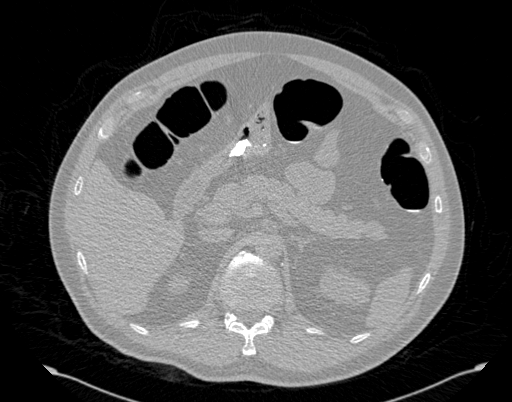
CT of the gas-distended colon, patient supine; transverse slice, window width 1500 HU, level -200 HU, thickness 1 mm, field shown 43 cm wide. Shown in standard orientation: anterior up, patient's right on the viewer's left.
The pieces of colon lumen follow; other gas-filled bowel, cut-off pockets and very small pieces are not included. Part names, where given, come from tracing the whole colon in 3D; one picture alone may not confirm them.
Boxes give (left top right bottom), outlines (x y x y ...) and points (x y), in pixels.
Level: about 16 cm above the iliac crests. 6 separate pieces of colon lumen.
1. Hepatic flexure, on the patient's right: (126 161 139 174); 0.9 cm wide; filled with gas.
2. Hepatic flexure, on the patient's right: (133 122 172 168); 2.9 cm wide; gas only.
3. Transverse colon near the hepatic flexure, on the patient's right: (157 87 210 136); 3.5 cm wide; filled with gas.
4. Transverse colon, on the patient's right: (201 82 225 109); 1.7 cm wide; gas only.
5. Transverse colon, on the patient's left: (274 80 341 140); 3.3 cm wide; filled with gas.
6. Descending colon, on the patient's left: (381 139 428 208); 3.0 cm wide; gas-filled; some tagged residue lies along the wall.